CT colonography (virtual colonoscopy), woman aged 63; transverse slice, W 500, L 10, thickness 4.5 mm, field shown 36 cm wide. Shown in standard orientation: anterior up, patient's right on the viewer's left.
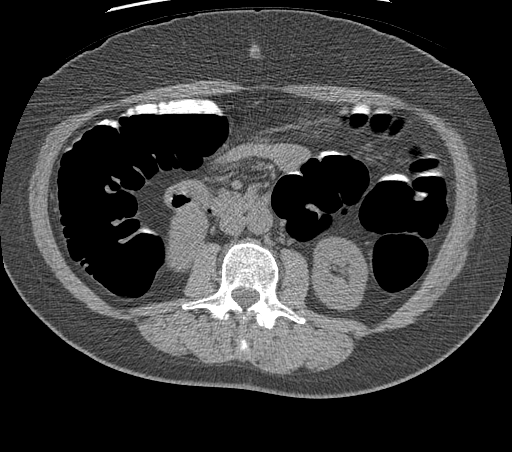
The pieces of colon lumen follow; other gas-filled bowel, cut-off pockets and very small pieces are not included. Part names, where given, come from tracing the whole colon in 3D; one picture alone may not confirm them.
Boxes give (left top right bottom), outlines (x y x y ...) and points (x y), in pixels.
Position: prone (lying on the front), as the fluid layers on the anterior side.
Level: about 6 cm above the top of the iliac crests. 7 separate pieces of colon lumen.
1. Transverse colon running into the right colic (hepatic) flexure, on the patient's right: outline (187 99 211 101 221 112 217 119 221 130 226 125 226 135 215 150 205 155 200 150 200 164 189 169 176 151 171 153 176 167 168 168 151 151 156 169 149 177 130 165 143 180 138 188 124 186 112 173 109 179 118 186 103 184 106 195 124 192 136 204 132 215 108 221 113 228 137 222 115 242 125 245 150 235 161 250 143 292 116 293 87 270 86 255 71 254 60 207 62 160 104 120 114 122 120 136 120 119 129 108); 3.8 cm wide; about 10% fluid, tagged (320 HU), up to 15 mm deep, fluid at (122 99 222 119) and (98 120 115 128).
2. Sigmoid colon, on the patient's left: outline (330 156 347 157 361 163 367 171 367 183 353 201 345 202 342 192 336 190 340 205 334 210 306 201 303 208 316 214 316 224 322 217 327 220 319 230 299 238 288 230 288 219 274 209 273 192 285 176 302 178 305 175 302 167 309 160 315 159 319 164); 2.5 cm wide; gas, with bright residue at its wall.
3. Transverse colon, on the patient's left: (352 107 368 124); 1.0 cm wide; 50% of it is fluid, tagged bright, near 370 HU, up to 7 mm deep, fluid at (353 107 368 116).
4. Transverse colon, on the patient's left: (360 175 445 236); 3.2 cm wide; 5% of it is fluid, tagged (320 HU), up to 8 mm deep, fluid at (382 175 407 185).
5. Transverse colon, on the patient's left: (374 111 388 127); 0.9 cm wide; filled with gas.
6. Descending colon, on the patient's left: (374 236 426 290); 3.3 cm wide; gas-filled, no fluid.
7. Transverse colon, on the patient's left: (414 160 434 169); 0.6 cm wide; gas only.